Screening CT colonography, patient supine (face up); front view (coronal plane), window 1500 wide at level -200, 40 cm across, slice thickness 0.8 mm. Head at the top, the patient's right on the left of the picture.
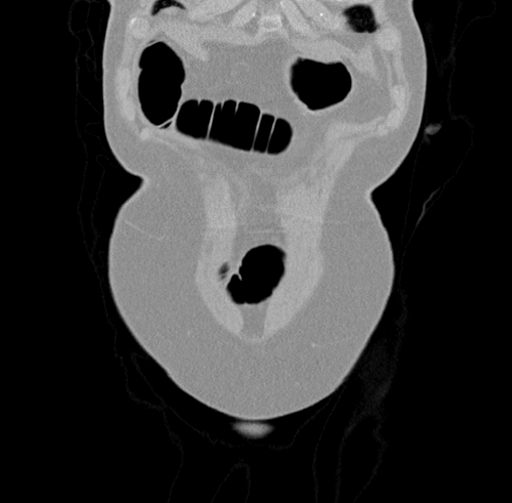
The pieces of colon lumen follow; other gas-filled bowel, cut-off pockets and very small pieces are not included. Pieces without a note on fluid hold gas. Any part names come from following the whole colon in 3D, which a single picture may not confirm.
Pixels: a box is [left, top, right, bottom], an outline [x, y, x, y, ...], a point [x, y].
The open lumen of the colon shows in 6 places.
1. Colonic loop, on the patient's right: [139, 42, 184, 124]; 3.2 cm wide.
2. Colonic loop, on the patient's right: [177, 100, 212, 137]; 2.3 cm wide.
3. Colonic loop, on the patient's right: [210, 100, 259, 150]; 2.5 cm wide.
4. Colonic loop, near the midline: [228, 245, 283, 302]; 3.2 cm wide.
5. Colonic loop, near the midline: outline [263, 115, 271, 116, 273, 120, 268, 134, 266, 147, 264, 151, 260, 151, 254, 149, 254, 143]; 0.9 cm wide.
6. Colonic loop, near the midline: [268, 119, 290, 152]; 1.4 cm wide.